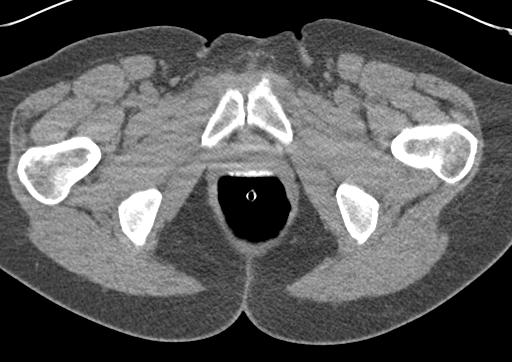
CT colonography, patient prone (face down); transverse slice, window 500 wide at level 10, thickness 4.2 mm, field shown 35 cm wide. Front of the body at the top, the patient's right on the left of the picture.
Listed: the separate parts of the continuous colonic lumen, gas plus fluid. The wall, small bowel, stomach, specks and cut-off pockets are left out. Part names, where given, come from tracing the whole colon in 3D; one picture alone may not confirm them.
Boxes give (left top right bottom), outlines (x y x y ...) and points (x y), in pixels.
The slice lies about 19 cm below the iliac crests. One piece of colon lumen.
1. Rectum, near the midline: (219 179 288 236); 3.7 cm wide; gas-filled, no fluid.